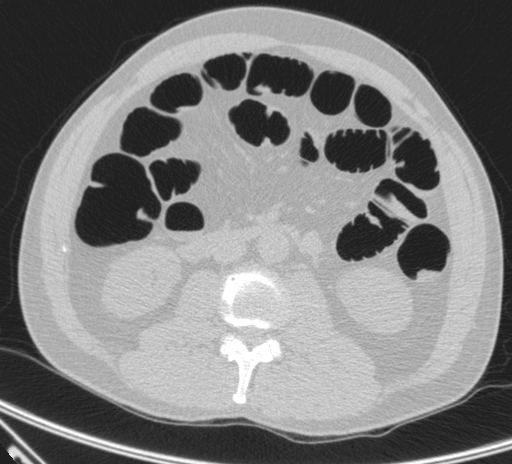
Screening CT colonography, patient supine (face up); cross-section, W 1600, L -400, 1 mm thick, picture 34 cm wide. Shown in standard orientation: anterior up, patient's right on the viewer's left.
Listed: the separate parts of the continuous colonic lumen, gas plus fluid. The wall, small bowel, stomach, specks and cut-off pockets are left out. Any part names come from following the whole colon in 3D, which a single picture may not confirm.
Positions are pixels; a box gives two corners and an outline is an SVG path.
Height: about 6 cm above the iliac crests. Colon lumen: 2 pieces.
1. Ascending colon, on the patient's right: x1=76 y1=154 x2=160 y2=245; 3.8 cm wide; gas-filled, no fluid.
2. Descending colon, on the patient's left: x1=398 y1=224 x2=448 y2=276; 2.8 cm wide; gas-filled, no fluid.
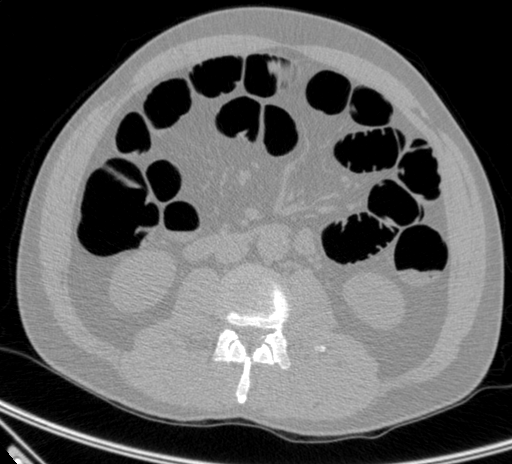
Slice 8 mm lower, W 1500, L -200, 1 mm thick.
The open lumen of the colon shows in 2 places.
1. Ascending colon, on the patient's right: outline M112 159L124 160L139 171L145 185L143 204H153L158 217L152 225L135 227L134 236L143 234L135 247L102 255L89 251L78 236L89 178L100 169L125 187H144L107 163Z; 3.9 cm wide; filled with gas.
2. Descending colon, on the patient's left: x1=395 y1=226 x2=446 y2=270; 2.9 cm wide; filled with gas.
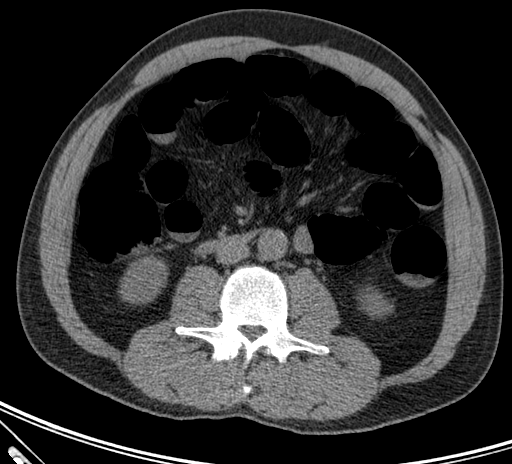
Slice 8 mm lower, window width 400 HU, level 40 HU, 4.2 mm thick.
The open lumen of the colon shows in 2 places.
1. Ascending colon, on the patient's right: outline M108 164L133 173L124 191L137 199H149L152 204L146 206L144 213L155 214L158 221L157 233L147 240L136 238L124 248H117L98 237L96 242H86L80 232L81 194L85 188L100 198L110 194L91 182L96 170Z; 3.4 cm wide; no fluid.
2. Descending colon, on the patient's left: x1=392 y1=228 x2=444 y2=273; 2.7 cm wide; gas only.